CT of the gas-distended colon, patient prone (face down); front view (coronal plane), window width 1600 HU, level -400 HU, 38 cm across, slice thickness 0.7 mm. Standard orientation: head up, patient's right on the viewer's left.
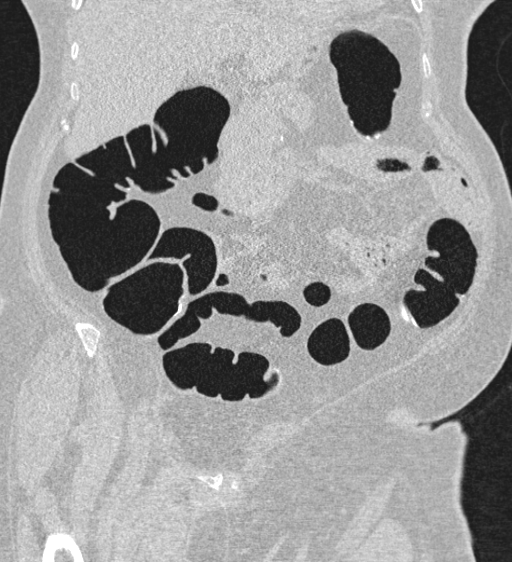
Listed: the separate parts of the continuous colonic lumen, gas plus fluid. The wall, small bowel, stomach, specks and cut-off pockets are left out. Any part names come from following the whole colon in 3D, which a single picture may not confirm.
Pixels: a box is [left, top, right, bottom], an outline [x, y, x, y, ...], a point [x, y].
Colon lumen: 7 pieces.
1. Colonic loop, on the patient's right: outline [200, 86, 222, 96, 229, 108, 215, 158, 209, 162, 202, 156, 196, 173, 184, 165, 187, 176, 170, 168, 174, 177, 165, 179, 173, 185, 165, 189, 144, 190, 129, 176, 126, 187, 114, 182, 124, 197, 105, 206, 108, 219, 125, 203, 140, 201, 154, 211, 157, 233, 139, 261, 107, 277, 102, 287, 81, 286, 51, 228, 49, 200, 60, 191, 54, 186, 59, 170, 70, 163, 94, 177, 76, 161, 118, 137, 135, 168, 127, 135, 147, 125, 151, 152, 157, 151, 155, 132, 166, 147, 167, 133, 154, 120, 157, 110, 176, 93]; 4.7 cm wide; gas only.
2. Colonic loop, on the patient's right: [104, 263, 182, 333]; 4.4 cm wide; gas-filled; some tagged residue lies along the wall.
3. Colonic loop, on the patient's right: [163, 343, 276, 400]; 3.0 cm wide; gas-filled, no fluid.
4. Colonic loop, on the patient's left: [308, 318, 348, 364]; 2.9 cm wide; filled with gas.
5. Colonic loop, on the patient's left: [330, 32, 400, 134]; 4.4 cm wide; gas only.
6. Colonic loop, on the patient's left: [349, 303, 389, 348]; 2.8 cm wide; no fluid.
7. Colonic loop, on the patient's left: outline [441, 219, 459, 223, 468, 234, 476, 253, 474, 270, 467, 289, 463, 293, 454, 292, 458, 301, 453, 309, 438, 322, 420, 326, 412, 314, 412, 323, 404, 317, 403, 311, 408, 309, 404, 298, 408, 291, 427, 289, 415, 281, 419, 270, 438, 282, 445, 281, 425, 262, 428, 257, 440, 256, 438, 250, 429, 248, 427, 237, 432, 225]; 2.7 cm wide; a little fluid, tagged bright, near 480 HU, fluid at [403, 309, 413, 322].